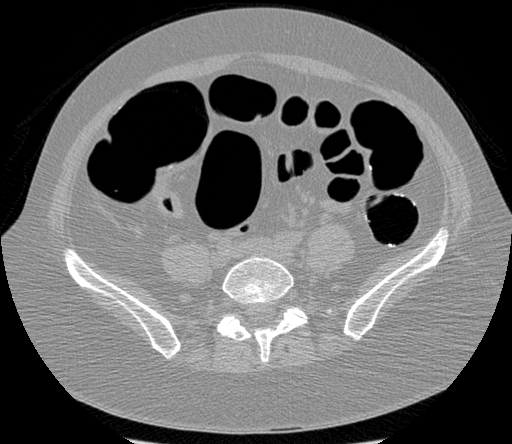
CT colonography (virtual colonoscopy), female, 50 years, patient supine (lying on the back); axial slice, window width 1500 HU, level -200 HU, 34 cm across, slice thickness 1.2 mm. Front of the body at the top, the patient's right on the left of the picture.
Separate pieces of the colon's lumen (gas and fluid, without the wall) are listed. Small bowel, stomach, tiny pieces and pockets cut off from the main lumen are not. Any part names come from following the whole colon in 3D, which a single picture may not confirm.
Boxes give (left top right bottom), outlines (x y x y ...) and points (x y), in pixels.
The slice lies about 2 cm below the top of the iliac crests. Colon lumen: 5 pieces.
Cecum near the ascending colon, on the patient's right, at outline (173 82 189 83 201 95 208 121 199 146 181 160 156 167 149 190 138 199 127 202 109 196 93 184 88 174 89 158 96 145 102 140 112 142 109 123 131 98 145 89): 5.1 cm wide, gas only. Sigmoid colon, near the midline, at (196 131 260 228): 4.0 cm wide, filled with gas. Sigmoid colon, near the midline, at (209 75 275 120): 2.8 cm wide, no fluid. Sigmoid colon near the descending colon, on the patient's left, at (351 101 422 189): 3.3 cm wide, filled with gas. Sigmoid-descending junction, on the patient's left, at (368 195 417 243): 2.9 cm wide, gas-filled; some tagged residue lies along the wall.